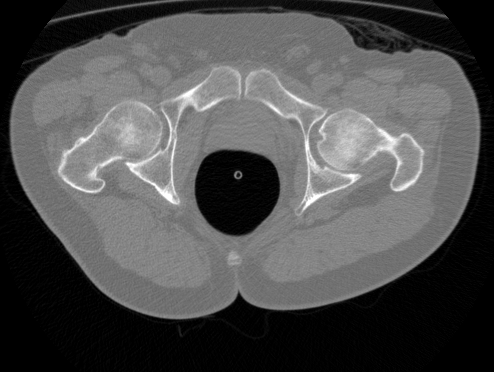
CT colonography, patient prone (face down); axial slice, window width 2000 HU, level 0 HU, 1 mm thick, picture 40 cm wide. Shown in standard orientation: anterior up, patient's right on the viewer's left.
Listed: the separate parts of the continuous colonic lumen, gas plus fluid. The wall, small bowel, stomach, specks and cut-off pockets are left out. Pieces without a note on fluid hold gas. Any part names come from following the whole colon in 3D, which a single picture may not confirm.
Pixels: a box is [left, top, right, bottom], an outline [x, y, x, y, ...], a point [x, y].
Level: about 16 cm below the top of the iliac crests. One piece of colon lumen.
1. Rectum, near the midline: [196, 151, 278, 234]; 6.3 cm wide.